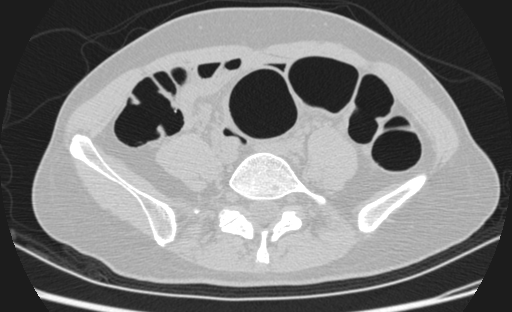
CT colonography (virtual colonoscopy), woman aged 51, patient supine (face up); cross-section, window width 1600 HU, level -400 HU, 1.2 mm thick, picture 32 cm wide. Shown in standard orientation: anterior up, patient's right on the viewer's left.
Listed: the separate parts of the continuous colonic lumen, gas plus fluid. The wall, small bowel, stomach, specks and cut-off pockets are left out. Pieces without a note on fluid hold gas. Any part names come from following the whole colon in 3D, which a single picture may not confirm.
In pixels: boxes by their left, top, right and bottom edges, outlines as x,y pairs in turn, points as (x, y).
The slice lies about 2 cm below the top of the iliac crests. The open lumen of the colon shows in 8 places.
Ascending colon, on the patient's right, at outline (145,78,149,78,156,86,156,92,169,102,174,113,179,110,183,122,179,129,171,134,167,134,163,125,159,123,155,128,157,137,136,146,129,145,117,136,115,124,129,99,132,105,141,103,133,90): 2.4 cm wide. Ascending colon, on the patient's right, at (l=154, t=72, r=175, b=93): 0.7 cm wide. Upper cecum or lowest ascending colon, on the patient's right, at (l=172, t=68, r=185, b=83): 0.7 cm wide. Sigmoid colon, near the midline, at (l=230, t=70, r=296, b=137): 3.8 cm wide. Sigmoid colon, on the patient's left, at (l=289, t=57, r=357, b=112): 3.0 cm wide. Sigmoid colon near the descending colon, on the patient's left, at outline (366,75,375,76,386,86,392,97,392,103,387,113,374,117,377,126,370,140,358,142,349,134,349,125,351,116,358,109,355,100,362,79): 2.1 cm wide. Sigmoid-descending junction, on the patient's left, at (l=372, t=131, r=420, b=170): 2.5 cm wide. Sigmoid-descending junction, on the patient's left, at (l=385, t=117, r=407, b=127): 0.6 cm wide.